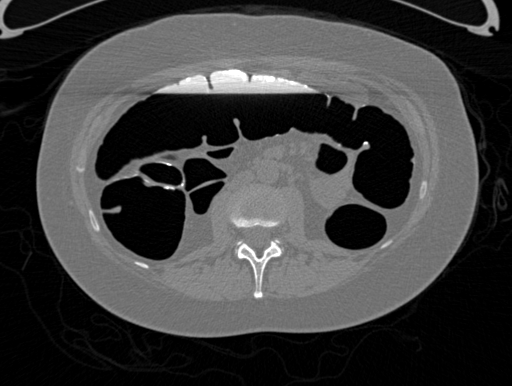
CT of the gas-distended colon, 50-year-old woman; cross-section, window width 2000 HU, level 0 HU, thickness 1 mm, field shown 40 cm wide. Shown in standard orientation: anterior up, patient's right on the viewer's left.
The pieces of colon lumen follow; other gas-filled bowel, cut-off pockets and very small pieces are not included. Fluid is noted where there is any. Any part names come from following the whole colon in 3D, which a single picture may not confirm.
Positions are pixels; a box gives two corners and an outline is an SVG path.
Patient prone: fluid settles along the front wall.
Height: about 8 cm above the top of the iliac crests. The open lumen of the colon shows in 4 places.
| Part | Side | Place | Width | Content |
| --- | --- | --- | --- | --- |
| transverse colon | across the midline | outline M224 65L248 74L277 75L310 86L326 97V108L333 97L352 106V121L358 110L366 106L391 116L403 127L413 154L404 200L397 206L383 207L355 188V165L359 154L371 147L367 140L352 148L326 132L303 131L294 126L282 133L249 139L243 135L237 117L232 122L238 137L232 142L209 144L203 134L201 142L193 147L163 149L134 157L108 178L98 175V151L106 135L130 108L186 75H208Z | 4.9 cm | fluid fills about 15%, tagged bright, near 710 HU, up to 25 mm deep, fluid at x1=156 y1=65 x2=318 y2=96 |
| ascending colon | on the patient's right | x1=101 y1=177 x2=184 y2=259 | 5.0 cm | gas-filled; some tagged residue lies along the wall |
| upper cecum or lowest ascending colon | on the patient's right | x1=140 y1=163 x2=181 y2=184 | 1.4 cm | gas-filled; some tagged residue lies along the wall |
| descending colon | on the patient's left | x1=325 y1=205 x2=385 y2=248 | 3.4 cm | gas |